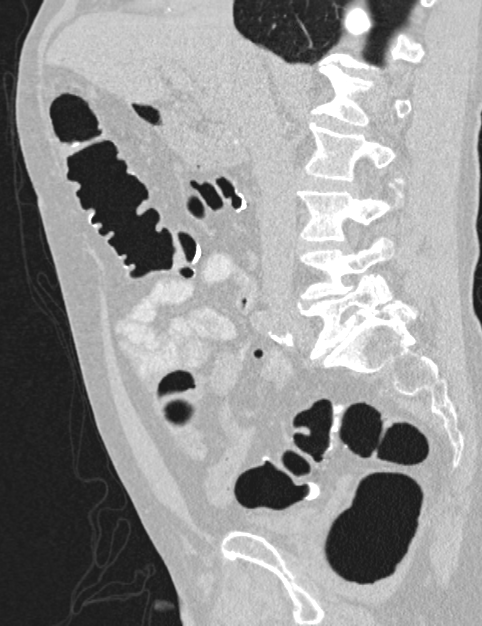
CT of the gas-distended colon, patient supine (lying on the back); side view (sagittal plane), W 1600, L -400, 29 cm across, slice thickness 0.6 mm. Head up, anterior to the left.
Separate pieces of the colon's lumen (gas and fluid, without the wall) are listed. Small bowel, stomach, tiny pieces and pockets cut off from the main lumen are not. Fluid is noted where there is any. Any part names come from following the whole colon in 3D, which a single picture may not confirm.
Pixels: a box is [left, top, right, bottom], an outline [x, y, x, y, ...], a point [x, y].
The plane lies 2 cm right of the midline. The open lumen of the colon shows in 12 places.
| Part | Place | Width | Content |
| --- | --- | --- | --- |
| transverse colon | [50, 94, 100, 141] | 2.4 cm | gas |
| transverse colon | outline [105, 140, 114, 145, 115, 158, 123, 160, 125, 172, 142, 183, 147, 192, 135, 214, 143, 215, 152, 208, 158, 215, 154, 230, 160, 233, 165, 228, 169, 233, 173, 248, 169, 268, 151, 268, 142, 275, 132, 275, 136, 264, 127, 265, 127, 254, 119, 255, 108, 242, 114, 231, 100, 234, 102, 223, 92, 222, 95, 208, 85, 209, 81, 204, 77, 196, 81, 183, 69, 179, 68, 157] | 3.0 cm | gas, with bright residue at its wall |
| cecum | [166, 401, 189, 422] | 1.2 cm | gas |
| transverse colon | [179, 233, 195, 260] | 0.7 cm | gas, with bright residue at its wall |
| right colic (hepatic) flexure | [189, 198, 202, 215] | 0.8 cm | gas |
| right colic (hepatic) flexure | [191, 182, 221, 209] | 0.8 cm | gas |
| right colic (hepatic) flexure | [217, 178, 240, 207] | 0.7 cm | gas, with bright residue at its wall |
| sigmoid colon | [235, 461, 306, 508] | 2.3 cm | gas, with bright residue at its wall |
| sigmoid colon | [283, 451, 308, 475] | 1.0 cm | gas |
| sigmoid colon | [294, 400, 330, 460] | 1.5 cm | gas-filled; some tagged residue lies along the wall |
| rectum | [326, 472, 421, 582] | 4.4 cm | gas |
| sigmoid colon | outline [357, 403, 364, 403, 379, 413, 379, 444, 393, 424, 410, 424, 425, 438, 425, 457, 416, 463, 399, 463, 378, 457, 376, 447, 367, 457, 354, 452, 341, 438, 341, 428, 348, 408] | 2.3 cm | gas |